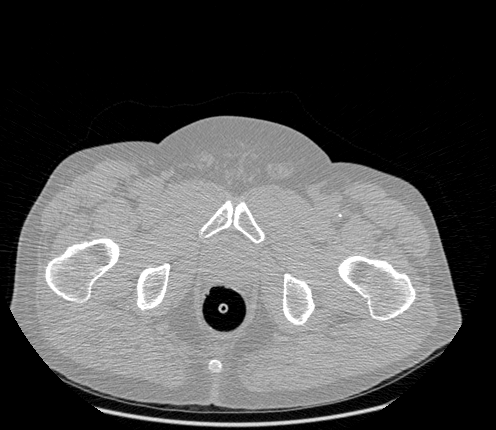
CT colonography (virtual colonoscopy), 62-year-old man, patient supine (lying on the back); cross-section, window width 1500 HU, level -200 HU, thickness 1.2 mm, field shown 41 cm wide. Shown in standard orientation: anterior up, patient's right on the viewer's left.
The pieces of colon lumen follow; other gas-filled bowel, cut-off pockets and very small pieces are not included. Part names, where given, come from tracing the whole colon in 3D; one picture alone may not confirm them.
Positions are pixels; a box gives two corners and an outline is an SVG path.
Level: about 17 cm below the top of the iliac crests. One piece of colon lumen.
1. Rectum: x1=203 y1=287 x2=245 y2=330; 3.4 cm wide; no fluid.